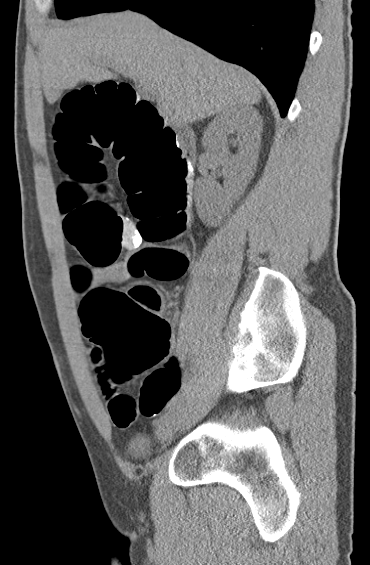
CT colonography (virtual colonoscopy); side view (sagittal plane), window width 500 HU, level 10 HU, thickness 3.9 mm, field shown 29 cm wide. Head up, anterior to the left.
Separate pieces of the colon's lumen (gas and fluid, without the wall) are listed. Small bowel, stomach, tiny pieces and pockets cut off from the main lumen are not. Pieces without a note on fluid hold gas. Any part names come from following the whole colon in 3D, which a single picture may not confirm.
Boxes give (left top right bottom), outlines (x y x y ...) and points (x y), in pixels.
Position: supine (lying on the back), as the fluid layers on the back side.
The plane lies 6 cm right of the midline. 5 separate pieces of colon lumen.
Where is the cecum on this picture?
Outline (96 290 120 293 163 319 169 328 166 341 173 345 169 358 137 373 115 366 107 357 106 347 91 340 94 335 86 336 82 329 79 308), 4.7 cm wide, under 5% fluid, untagged (0 HU), fluid at (159 343 173 362); (111 370 128 380), 0.6 cm wide.
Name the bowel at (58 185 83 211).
Transverse colon, 1.7 cm wide.
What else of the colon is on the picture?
Right colic (hepatic) flexure running into the ascending colon, outline (109 81 116 90 127 84 134 106 141 101 152 106 162 120 160 129 173 132 179 159 190 162 192 202 172 214 191 213 189 228 159 240 143 236 140 223 167 215 133 214 128 198 145 191 127 192 122 185 119 169 127 155 114 155 114 139 102 145 89 132 89 140 81 140 100 150 93 162 102 166 99 180 77 178 61 165 54 128 64 114 63 99 74 91 81 96 87 86 96 96 96 86), 4.2 cm wide, fluid fills about 5%, near 110 HU, up to 9 mm deep, fluid at (183 161 194 206) and (184 212 193 228).
Transverse colon, (63 203 139 265), 3.8 cm wide, 15% of it is fluid, about 160 HU, up to 16 mm deep, fluid at (120 218 139 252).